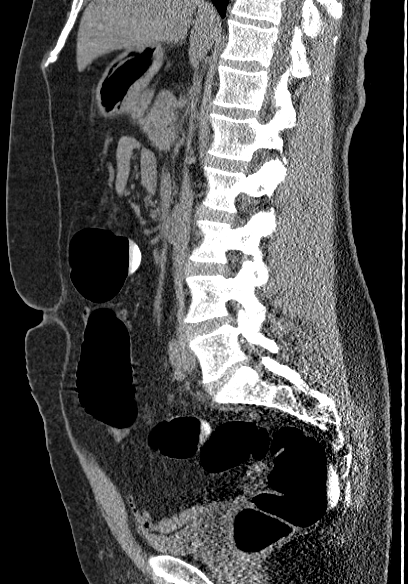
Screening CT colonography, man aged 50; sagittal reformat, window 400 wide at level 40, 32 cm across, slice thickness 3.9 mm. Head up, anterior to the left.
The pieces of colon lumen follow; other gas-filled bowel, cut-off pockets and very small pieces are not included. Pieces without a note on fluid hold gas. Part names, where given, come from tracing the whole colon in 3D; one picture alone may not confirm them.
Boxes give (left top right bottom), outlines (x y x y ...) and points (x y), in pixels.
The fluid lies against the back wall of the bowel, so the patient is supine (face up).
The plane lies 1 cm right of the midline. Colon lumen: 9 pieces.
Colon at (71 230 141 301): 3.9 cm wide, 10% of it is fluid, contrast-tagged, about 420 HU, up to 12 mm deep, fluid at (127 243 141 274). Colon at (77 320 134 425): 4.0 cm wide. Colon at (91 311 109 318): 0.5 cm wide. Colon at (152 425 163 444): 0.5 cm wide. Colon at (161 418 211 457): 2.4 cm wide, about 15% fluid, about 150 HU, up to 13 mm deep, fluid at (196 420 211 440). Colon at (203 422 254 470): 2.8 cm wide. Rectum at (236 510 289 549): 2.6 cm wide. Colon at outline (288 428 299 432 297 441 309 439 317 443 323 455 322 473 336 471 339 475 340 493 333 508 324 508 311 523 303 526 254 501 262 495 287 496 274 488 271 481 277 465 275 460 293 442 275 451 273 444 280 431): 3.8 cm wide, about 10% fluid, contrast-tagged, about 340 HU, up to 14 mm deep, fluid at (323 471 340 509). Colon at (255 431 266 456): 0.8 cm wide.